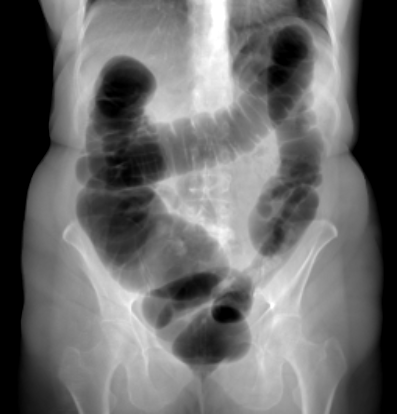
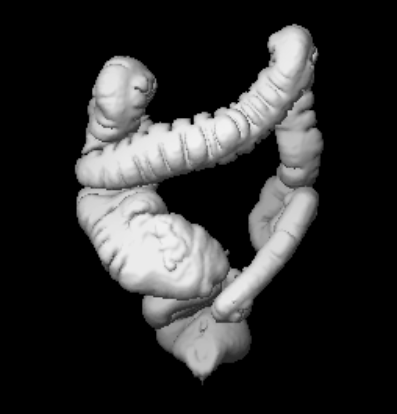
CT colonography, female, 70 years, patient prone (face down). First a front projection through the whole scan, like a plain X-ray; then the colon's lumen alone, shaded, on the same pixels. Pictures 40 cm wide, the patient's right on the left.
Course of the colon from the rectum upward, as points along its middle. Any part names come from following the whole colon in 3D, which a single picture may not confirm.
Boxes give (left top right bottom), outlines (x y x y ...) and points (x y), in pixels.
Rectum: (203 375) -> (220 345) -> (221 332) -> (207 336).
Rectosigmoid region: (207 336) -> (176 327) -> (199 298).
Sigmoid colon: (199 298) -> (199 286) -> (165 305) -> (161 306) -> (193 292) -> (221 278) -> (243 298) -> (230 313) -> (229 303) -> (257 276) -> (280 247) -> (299 215) -> (307 200) -> (302 207).
Sigmoid-descending junction: (302 207) -> (279 239) -> (263 228) -> (272 210).
Descending colon: (272 210) -> (294 180) -> (300 153) -> (289 116) -> (288 78) -> (293 50).
Left colic (splenic) flexure: (293 50) -> (293 46) -> (290 74).
Transverse colon: (290 74) -> (267 103) -> (238 129) -> (202 142) -> (165 152) -> (129 168) -> (105 168) -> (104 139) -> (119 116) -> (123 81) -> (127 77).
Hepatic flexure: (127 77) -> (132 86) -> (119 110).
Ascending colon: (119 110) -> (134 143) -> (136 180) -> (114 207) -> (129 226).
Cecum-ascending junction: (129 226) -> (135 248).
Cecum: (135 248) -> (168 263) -> (177 262).
Centerline length 173 cm. Gas 2,550 mL, fluid under 10 mL. The lumen is widest in the cecum (6.3 cm). The splenic flexure is 18 cm and the hepatic flexure 12 cm above the top of the iliac crests.